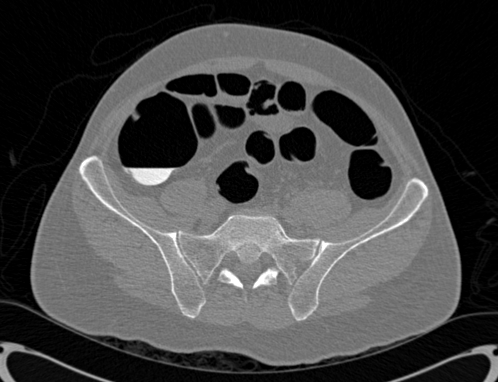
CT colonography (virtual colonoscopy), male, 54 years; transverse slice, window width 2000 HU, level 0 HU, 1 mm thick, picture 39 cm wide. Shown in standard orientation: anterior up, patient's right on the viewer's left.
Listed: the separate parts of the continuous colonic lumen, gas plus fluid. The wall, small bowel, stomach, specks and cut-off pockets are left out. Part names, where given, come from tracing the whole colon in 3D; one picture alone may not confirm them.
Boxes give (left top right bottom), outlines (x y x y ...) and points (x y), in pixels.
The fluid lies against the posterior wall of the bowel, so the patient is supine (lying on the back).
Level: about 5 cm below the iliac crests. 6 separate pieces of colon lumen.
Colonic loop, on the patient's right, at (118 92 196 184): 4.9 cm wide, about 15% fluid, tagged (840 HU), up to 15 mm deep, fluid at (125 166 177 184). Colonic loop, on the patient's right, at (192 105 214 137): 1.4 cm wide, filled with gas. Colonic loop, near the midline, at (216 162 257 202): 2.5 cm wide, no fluid. Colonic loop, on the patient's left, at (280 127 314 160): 2.2 cm wide, no fluid. Colonic loop, on the patient's left, at outline (324 91 338 93 360 108 374 128 375 132 371 138 376 137 375 143 352 144 320 119 313 109 313 103 316 96): 2.6 cm wide, no fluid. Colonic loop, on the patient's left, at (349 150 390 198): 2.8 cm wide, gas-filled, no fluid.